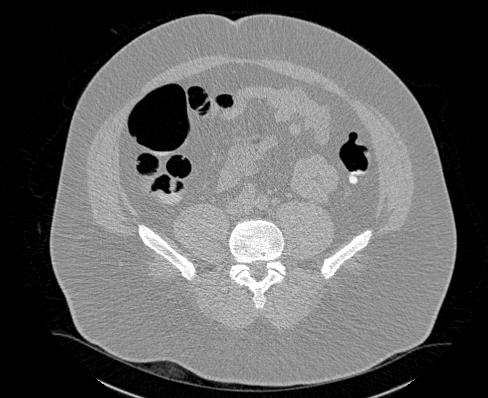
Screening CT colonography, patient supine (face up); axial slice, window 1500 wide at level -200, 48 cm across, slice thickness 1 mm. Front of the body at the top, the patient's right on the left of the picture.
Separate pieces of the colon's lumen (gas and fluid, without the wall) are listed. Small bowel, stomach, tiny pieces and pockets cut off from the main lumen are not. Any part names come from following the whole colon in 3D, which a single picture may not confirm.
Positions are pixels; a box gives two corners and an outline is an SVG path.
Height: about 1 cm below the top of the iliac crests. Colon lumen: 2 pieces.
1. Cecum, on the patient's right: x1=128 y1=84 x2=188 y2=150; 5.4 cm wide; gas, with bright residue at its wall.
2. Junction of the sigmoid and descending colon, on the patient's left: outline M350 133L356 134V137L353 142L355 145L363 146L366 148L362 150V153L367 163L365 169L363 170L360 168H357L355 170H349L340 156L341 148L349 140Z; 2.1 cm wide; gas-filled; some tagged residue lies along the wall.